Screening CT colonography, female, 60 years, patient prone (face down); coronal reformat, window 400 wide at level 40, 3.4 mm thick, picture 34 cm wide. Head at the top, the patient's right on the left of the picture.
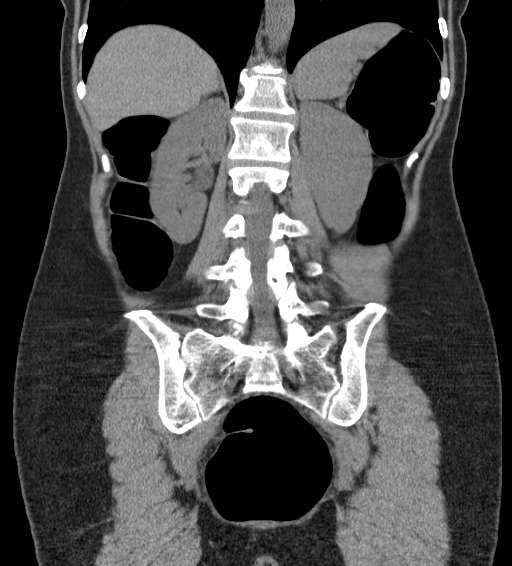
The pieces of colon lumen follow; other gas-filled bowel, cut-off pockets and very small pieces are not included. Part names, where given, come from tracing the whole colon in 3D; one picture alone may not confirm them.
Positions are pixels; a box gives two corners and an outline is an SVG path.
Colon lumen: 6 pieces.
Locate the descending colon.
On the patient's left, x1=347 y1=33 x2=438 y2=156, 4.9 cm wide, gas-filled, no fluid; on the patient's left, x1=361 y1=170 x2=401 y2=239, 2.5 cm wide, gas only.
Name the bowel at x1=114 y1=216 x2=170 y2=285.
Ascending colon, 3.4 cm wide, gas only.
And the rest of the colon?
Hepatic flexure running into the ascending colon, on the patient's right, outline M136 117H155L164 123L163 131L148 151V166L143 179L122 175L117 164V155L104 140V133L122 121Z, 2.7 cm wide, gas only.
Ascending colon near the hepatic flexure, on the patient's right, x1=112 y1=184 x2=149 y2=216, 1.9 cm wide, gas-filled, no fluid.
Rectum near the sigmoid colon, across the midline, x1=207 y1=398 x2=330 y2=519, 6.2 cm wide, gas only.